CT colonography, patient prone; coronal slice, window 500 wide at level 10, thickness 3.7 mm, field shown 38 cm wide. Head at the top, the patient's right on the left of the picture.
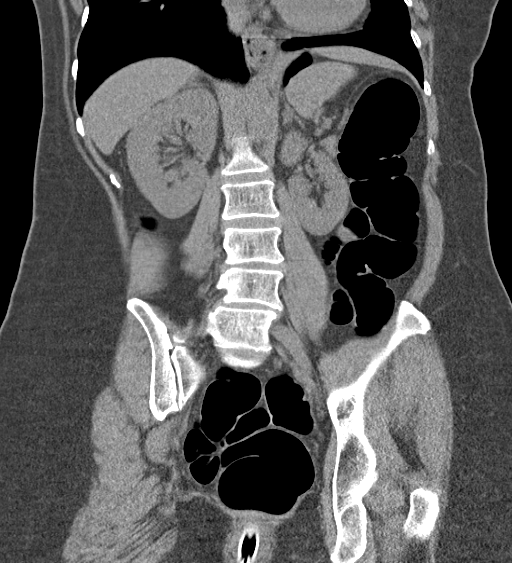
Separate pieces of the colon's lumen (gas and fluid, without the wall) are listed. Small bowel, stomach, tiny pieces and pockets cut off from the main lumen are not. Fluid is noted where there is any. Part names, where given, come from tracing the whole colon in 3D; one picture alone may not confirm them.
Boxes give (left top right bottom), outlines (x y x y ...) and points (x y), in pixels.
6 separate pieces of colon lumen.
Sigmoid colon near the rectum, near the midline, at outline (227 371 254 377 259 384 259 396 250 408 235 414 231 425 219 437 212 438 203 426 204 400 210 385 216 382 229 384 235 378 233 375 224 375): 2.6 cm wide. Rectum, near the midline, at (220 430 312 511): 4.1 cm wide. Loop of colon, near the midline, at (243 539 254 553): 0.6 cm wide, gas, with bright residue at its wall. Sigmoid colon, near the midline, at (266 380 311 431): 2.5 cm wide. Descending colon running into the left colic (splenic) flexure, on the patient's left, at (338 83 418 240): 4.5 cm wide. Descending colon near the sigmoid colon, on the patient's left, at outline (370 236 411 245 414 252 407 268 396 275 377 273 366 261 362 264 363 270 353 274 356 277 372 275 382 280 383 288 388 289 392 296 388 315 378 327 364 330 358 324 357 307 350 290 338 275 338 263 347 245 364 242): 2.6 cm wide.